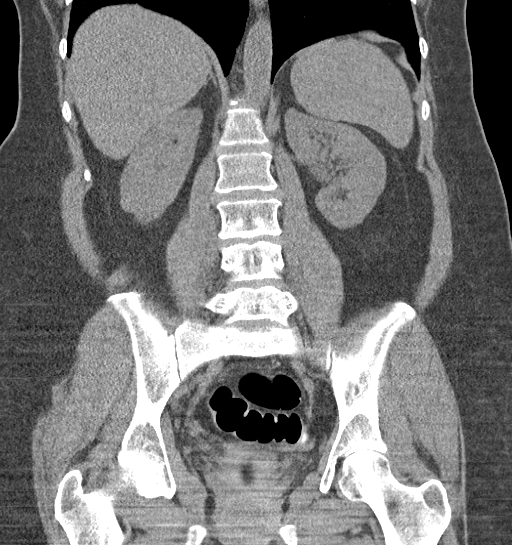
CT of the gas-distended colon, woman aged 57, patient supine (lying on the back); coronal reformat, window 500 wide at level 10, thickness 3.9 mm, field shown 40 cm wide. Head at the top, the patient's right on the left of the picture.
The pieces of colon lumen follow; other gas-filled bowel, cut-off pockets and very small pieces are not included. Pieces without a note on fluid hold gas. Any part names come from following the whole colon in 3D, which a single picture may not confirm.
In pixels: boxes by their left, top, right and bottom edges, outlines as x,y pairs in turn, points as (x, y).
The open lumen of the colon shows in 2 places.
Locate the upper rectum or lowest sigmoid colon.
Near the midline, (l=242, t=376, r=299, b=408), 2.2 cm wide.
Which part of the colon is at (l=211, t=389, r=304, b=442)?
Sigmoid colon, 1.9 cm wide, gas-filled; some tagged residue lies along the wall.